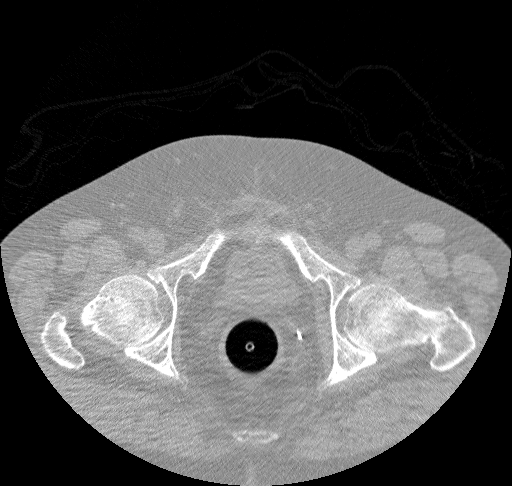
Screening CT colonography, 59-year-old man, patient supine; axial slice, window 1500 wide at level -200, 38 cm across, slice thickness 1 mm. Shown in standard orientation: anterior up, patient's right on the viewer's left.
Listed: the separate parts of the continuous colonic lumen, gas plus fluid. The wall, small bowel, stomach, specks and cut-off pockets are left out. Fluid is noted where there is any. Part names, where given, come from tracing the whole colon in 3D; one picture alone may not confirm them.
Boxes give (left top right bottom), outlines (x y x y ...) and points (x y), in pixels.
Height: about 17 cm below the top of the iliac crests. One piece of colon lumen.
1. Loop of colon, near the midline: (226 320 276 371); 3.5 cm wide.